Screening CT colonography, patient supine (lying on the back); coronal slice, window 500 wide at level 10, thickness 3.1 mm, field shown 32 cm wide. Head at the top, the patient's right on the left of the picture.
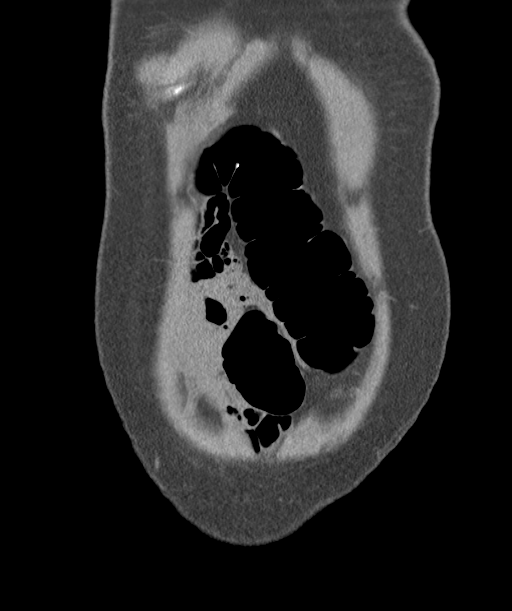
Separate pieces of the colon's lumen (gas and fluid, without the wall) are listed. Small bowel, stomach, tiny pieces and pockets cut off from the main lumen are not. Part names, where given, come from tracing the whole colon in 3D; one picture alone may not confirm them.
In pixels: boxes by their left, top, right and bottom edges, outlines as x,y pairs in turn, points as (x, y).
3 separate pieces of colon lumen.
1. Right colic (hepatic) flexure, on the patient's right: outline (207,152,209,154,211,167,219,184,219,188,213,190,212,192,209,192,205,189,203,181,203,172,205,169,205,154); 0.9 cm wide; no fluid.
2. Transverse colon running into the right colic (hepatic) flexure, on the patient's left: outline (241,129,266,135,291,153,299,183,289,190,301,191,320,217,319,230,304,244,323,232,337,237,349,263,335,277,351,273,349,281,361,282,371,304,368,341,353,343,336,368,304,359,298,342,308,334,293,336,288,320,275,312,282,297,271,299,271,284,261,286,252,276,247,247,259,237,241,235,233,205,243,195,230,189,241,162,233,162,223,183,211,155); 4.2 cm wide; filled with gas.
3. Sigmoid colon, near the midline: (l=223, t=313, r=303, b=412); 4.0 cm wide; gas only.